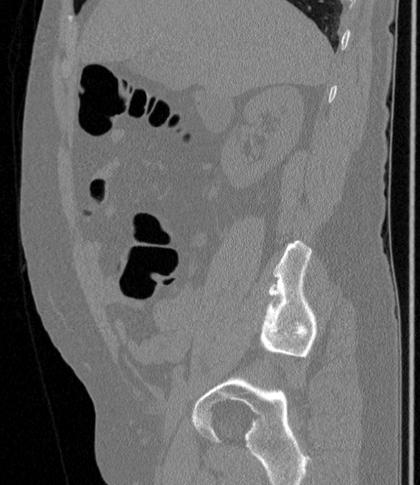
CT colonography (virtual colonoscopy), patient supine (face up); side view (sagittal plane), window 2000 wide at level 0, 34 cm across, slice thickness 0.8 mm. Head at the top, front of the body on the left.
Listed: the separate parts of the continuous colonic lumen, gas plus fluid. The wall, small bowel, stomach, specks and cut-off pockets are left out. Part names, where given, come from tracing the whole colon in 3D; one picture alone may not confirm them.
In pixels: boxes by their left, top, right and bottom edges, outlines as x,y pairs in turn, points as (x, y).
The plane lies 7 cm right of the midline. Colon lumen: 5 pieces.
1. Transverse colon running into the hepatic flexure: (l=79, t=64, r=124, b=135); 2.9 cm wide; no fluid.
2. Cecum: (l=120, t=247, r=177, b=298); 2.4 cm wide; filled with gas.
3. Hepatic flexure: (l=129, t=90, r=145, b=116); 1.1 cm wide; filled with gas.
4. Cecum: (l=134, t=214, r=168, b=243); 1.9 cm wide; filled with gas.
5. Hepatic flexure: (l=149, t=101, r=168, b=126); 1.2 cm wide; gas only.